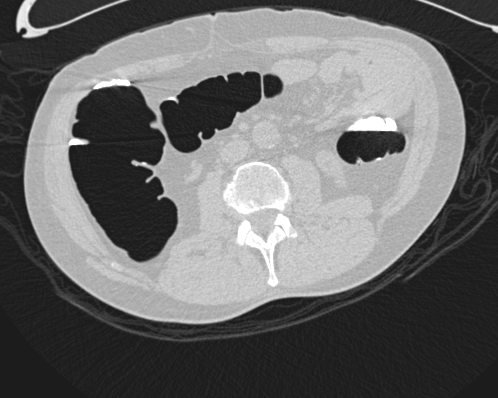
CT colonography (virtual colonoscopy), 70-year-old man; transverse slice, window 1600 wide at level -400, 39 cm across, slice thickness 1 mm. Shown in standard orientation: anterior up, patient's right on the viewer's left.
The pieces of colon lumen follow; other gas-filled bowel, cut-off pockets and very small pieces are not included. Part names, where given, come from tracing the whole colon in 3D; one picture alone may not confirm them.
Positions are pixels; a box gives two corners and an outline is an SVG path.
The fluid lies against the anterior wall of the bowel, so the patient is prone (face down).
Level: about 3 cm above the top of the iliac crests. Colon lumen: 4 pieces.
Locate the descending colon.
On the patient's left, x1=337 y1=117 x2=404 y2=163, 3.1 cm wide, 25% of it is fluid, contrast-tagged, about 2470 HU, up to 12 mm deep, fluid at x1=348 y1=117 x2=396 y2=132.
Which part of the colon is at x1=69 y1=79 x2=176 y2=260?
Stretch from the ascending colon to the cecum, 5.3 cm wide, under 5% fluid, tagged bright, near 1320 HU, up to 9 mm deep, fluid at x1=94 y1=79 x2=129 y2=89 and x1=69 y1=138 x2=82 y2=145.
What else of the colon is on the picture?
Transverse colon, on the patient's right, outline M246 72L259 75L258 101L242 111L237 110L230 124L220 129L215 127L210 137L203 138L200 130L196 135L200 144L195 149H177L163 123L161 104L165 101L178 104L177 96L182 91L209 78L222 76L227 82L228 75L243 76Z, 3.8 cm wide, no fluid.
Transverse colon, near the midline, x1=264 y1=75 x2=281 y2=96, 1.4 cm wide, gas-filled, no fluid.